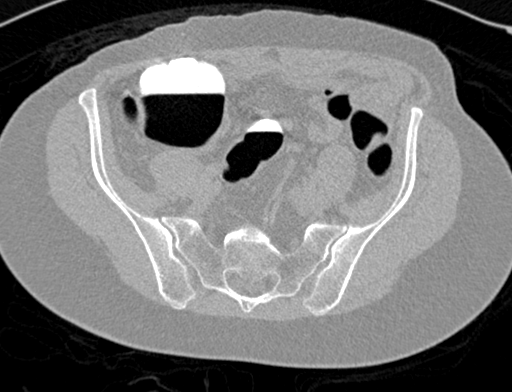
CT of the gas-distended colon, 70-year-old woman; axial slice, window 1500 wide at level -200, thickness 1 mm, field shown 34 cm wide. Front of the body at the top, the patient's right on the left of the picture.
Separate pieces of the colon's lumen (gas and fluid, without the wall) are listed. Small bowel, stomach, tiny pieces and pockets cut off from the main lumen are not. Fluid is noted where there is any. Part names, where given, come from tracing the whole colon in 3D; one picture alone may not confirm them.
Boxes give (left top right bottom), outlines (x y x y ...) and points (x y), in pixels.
Position: prone (lying on the front), as the fluid layers on the anterior side.
Height: about 6 cm below the top of the iliac crests. 5 separate pieces of colon lumen.
Cecum, on the patient's right, at (124 97 135 114): 0.7 cm wide. Cecum, on the patient's right, at (141 60 224 146): 5.0 cm wide, fluid fills about 45%, tagged (900 HU), up to 25 mm deep, fluid at (141 60 224 97). Sigmoid colon, near the midline, at outline (260 120 273 120 280 125 282 136 280 145 270 156 260 159 250 174 236 180 226 179 224 173 230 169 228 154 235 146 244 141 247 130): 2.3 cm wide, 20% of it is fluid, contrast-tagged, about 940 HU, up to 9 mm deep, fluid at (247 120 281 133). Sigmoid colon, on the patient's left, at outline (360 111 365 112 377 119 386 127 385 132 379 130 373 132 369 141 362 148 358 147 355 143 351 124 353 116): 1.6 cm wide. Sigmoid colon, on the patient's left, at (368 145 390 174): 1.4 cm wide.